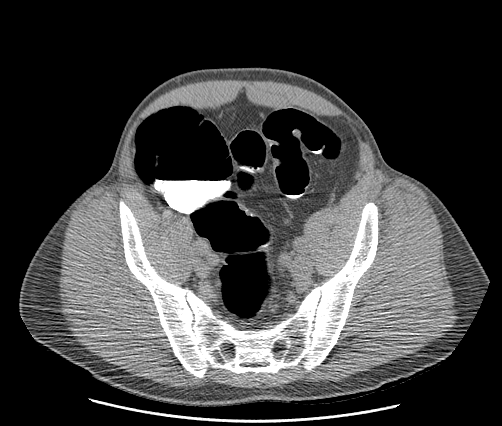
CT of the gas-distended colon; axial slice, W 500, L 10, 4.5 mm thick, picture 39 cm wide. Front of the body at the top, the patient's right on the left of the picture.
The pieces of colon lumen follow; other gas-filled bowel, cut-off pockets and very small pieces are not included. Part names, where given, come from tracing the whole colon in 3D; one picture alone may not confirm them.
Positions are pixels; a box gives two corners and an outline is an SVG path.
Patient supine: fluid settles along the back wall.
Level: about 8 cm below the iliac crests. 5 separate pieces of colon lumen.
1. Cecum near the ascending colon, on the patient's right: x1=136 y1=107 x2=231 y2=212; 5.0 cm wide; about 25% fluid, contrast-tagged, about 1080 HU, up to 28 mm deep, fluid at x1=155 y1=177 x2=226 y2=212.
2. Sigmoid colon, near the midline: x1=192 y1=202 x2=266 y2=251; 3.4 cm wide; filled with gas.
3. Upper rectum or lowest sigmoid colon, near the midline: x1=221 y1=254 x2=265 y2=314; 3.1 cm wide; gas-filled, no fluid.
4. Sigmoid colon, near the midline: x1=232 y1=131 x2=263 y2=165; 2.1 cm wide; no fluid.
5. Sigmoid colon, on the patient's left: outline M289 109L311 117L330 131L338 143L336 153L328 156L324 152L326 143L317 149H311L303 140V132L299 127L295 126L290 131L297 142L308 177L299 193L283 191L276 169L287 162L274 156L272 150L273 146L281 147L283 144L263 131L264 123L272 114Z; 2.3 cm wide; gas, with bright residue at its wall.